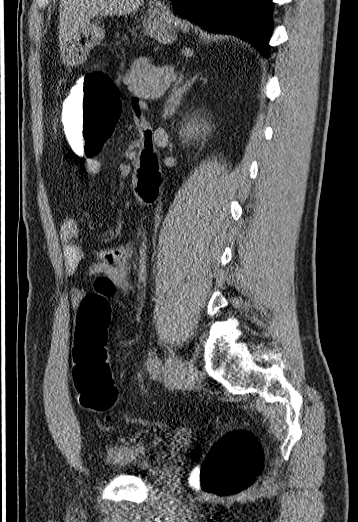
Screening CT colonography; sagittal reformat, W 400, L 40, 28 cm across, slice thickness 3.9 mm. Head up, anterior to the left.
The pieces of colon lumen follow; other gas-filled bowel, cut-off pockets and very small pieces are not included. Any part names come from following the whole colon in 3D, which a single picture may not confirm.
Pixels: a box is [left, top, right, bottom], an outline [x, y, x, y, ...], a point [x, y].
The fluid lies against the front wall of the bowel, so the patient is prone.
The plane lies 4 cm left of the midline. 5 separate pieces of colon lumen.
1. Transverse colon: [62, 75, 120, 155]; 4.2 cm wide; 40% of it is fluid, tagged (670 HU), up to 20 mm deep, fluid at [62, 78, 86, 154].
2. Sigmoid colon: [73, 295, 109, 361]; 2.4 cm wide; no fluid.
3. Sigmoid colon: [73, 363, 116, 409]; 2.5 cm wide; no fluid.
4. Sigmoid colon: [97, 279, 112, 293]; 0.9 cm wide; filled with gas.
5. Rectum: [191, 434, 259, 492]; 3.7 cm wide; 5% of it is fluid, tagged bright, near 560 HU, up to 9 mm deep, fluid at [191, 468, 201, 486].